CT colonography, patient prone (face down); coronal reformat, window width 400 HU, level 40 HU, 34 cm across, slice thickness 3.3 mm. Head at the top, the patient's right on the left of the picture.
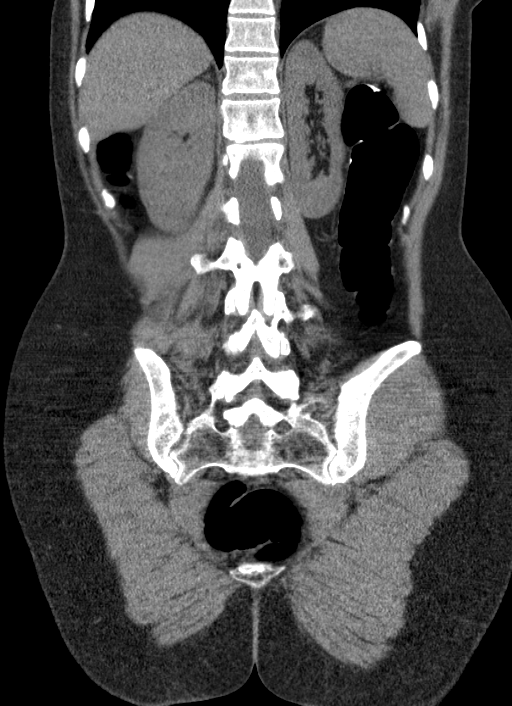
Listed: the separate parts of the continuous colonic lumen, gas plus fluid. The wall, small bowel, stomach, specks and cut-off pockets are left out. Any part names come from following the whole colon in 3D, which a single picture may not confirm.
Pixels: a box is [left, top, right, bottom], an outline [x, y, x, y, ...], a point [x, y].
3 separate pieces of colon lumen.
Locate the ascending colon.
On the patient's right, [100, 138, 125, 170], 1.7 cm wide, gas-filled, no fluid.
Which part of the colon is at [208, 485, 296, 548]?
Upper rectum or lowest sigmoid colon, 3.1 cm wide, gas only.
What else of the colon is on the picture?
Descending colon near the left colic (splenic) flexure, on the patient's left, outline [358, 87, 382, 96, 392, 106, 396, 118, 383, 128, 384, 132, 401, 124, 411, 130, 416, 141, 415, 159, 387, 223, 387, 288, 382, 307, 374, 316, 367, 314, 368, 307, 360, 298, 364, 290, 350, 288, 346, 282, 342, 260, 348, 248, 340, 242, 341, 213, 353, 152, 367, 140, 356, 138, 349, 142, 344, 128, 349, 94], 3.8 cm wide, gas-filled; some tagged residue lies along the wall.